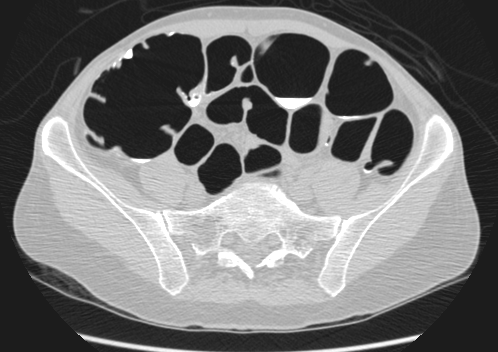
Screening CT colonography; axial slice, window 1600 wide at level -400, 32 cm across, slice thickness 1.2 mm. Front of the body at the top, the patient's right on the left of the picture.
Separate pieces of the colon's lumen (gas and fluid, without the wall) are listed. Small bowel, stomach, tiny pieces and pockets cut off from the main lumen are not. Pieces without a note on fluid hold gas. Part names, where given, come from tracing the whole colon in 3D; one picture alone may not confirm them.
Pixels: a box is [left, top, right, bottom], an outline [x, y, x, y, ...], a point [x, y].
Position: supine, as the fluid layers on the posterior side.
The slice lies about 4 cm below the top of the iliac crests. The open lumen of the colon shows in 6 places.
Cecum near the ascending colon, on the patient's right, at [84, 34, 203, 157]: 4.5 cm wide, gas-filled; some tagged residue lies along the wall. Transverse colon, on the patient's left, at [254, 34, 328, 108]: 4.0 cm wide, about 5% fluid, contrast-tagged, about 2610 HU, up to 8 mm deep, fluid at [277, 97, 309, 108]. Sigmoid colon, on the patient's left, at [289, 105, 319, 152]: 1.8 cm wide. Transverse colon, on the patient's left, at [326, 50, 392, 115]: 3.3 cm wide. Junction of the sigmoid and descending colon, on the patient's left, at outline [370, 118, 375, 118, 375, 120, 356, 159, 346, 160, 332, 153, 334, 141, 340, 127, 344, 123]: 1.9 cm wide. Junction of the sigmoid and descending colon, on the patient's left, at outline [392, 110, 399, 111, 407, 118, 411, 126, 412, 138, 409, 150, 400, 165, 391, 173, 386, 174, 380, 172, 380, 169, 392, 167, 395, 162, 390, 159, 379, 160, 370, 168, 365, 166, 372, 162, 372, 148, 382, 120, 385, 114]: 2.3 cm wide.